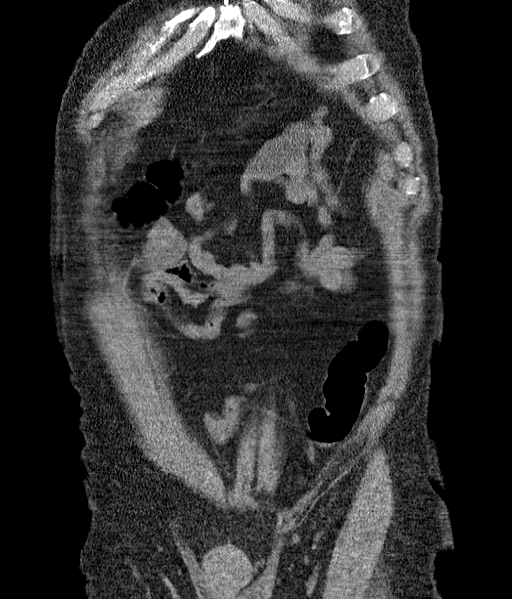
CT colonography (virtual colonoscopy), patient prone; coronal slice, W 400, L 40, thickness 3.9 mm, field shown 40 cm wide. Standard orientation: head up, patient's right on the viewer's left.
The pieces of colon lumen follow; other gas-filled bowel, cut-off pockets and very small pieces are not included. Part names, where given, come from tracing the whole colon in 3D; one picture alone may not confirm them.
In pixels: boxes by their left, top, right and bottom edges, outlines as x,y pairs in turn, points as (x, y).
Colon lumen: 2 pieces.
| Part | Side | Place | Width | Content |
| --- | --- | --- | --- | --- |
| transverse colon | on the patient's right | outline (160,165,168,166,174,176,170,180,172,182,170,186,172,190,167,191,167,195,161,196,162,203,159,209,155,210,155,214,146,217,136,216,135,218,126,210,121,211,119,209,125,205,125,201,130,199,136,188,148,184,158,192,162,190,157,183,150,180,152,170) | 2.2 cm | filled with gas |
| sigmoid colon near the descending colon | on the patient's left | outline (370,329,382,332,383,349,374,364,361,371,363,390,356,417,340,438,320,439,314,434,310,420,317,410,321,410,326,419,332,416,324,390,332,363,350,345,359,343,362,334) | 2.9 cm | no fluid |